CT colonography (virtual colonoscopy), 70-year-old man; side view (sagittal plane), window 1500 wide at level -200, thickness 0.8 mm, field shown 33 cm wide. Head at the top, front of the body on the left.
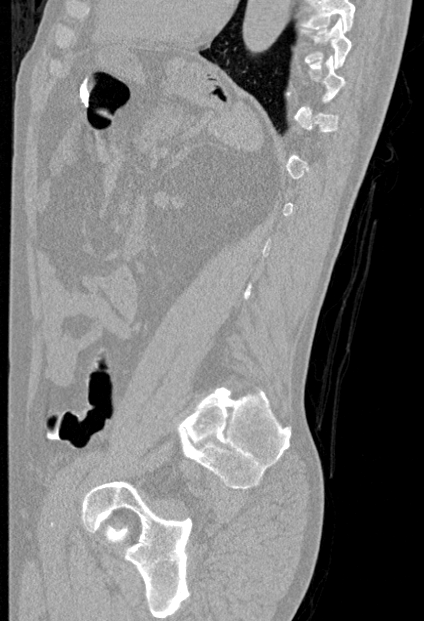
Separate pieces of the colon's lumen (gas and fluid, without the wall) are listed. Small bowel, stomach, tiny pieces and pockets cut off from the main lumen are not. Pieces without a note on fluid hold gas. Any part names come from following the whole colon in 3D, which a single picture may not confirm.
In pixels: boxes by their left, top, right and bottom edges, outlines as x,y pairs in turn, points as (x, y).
Position: prone (lying on the front), as the fluid layers on the front side.
The plane lies 4 cm left of the midline. The open lumen of the colon shows in 2 places.
| Part | Place | Width | Content |
| --- | --- | --- | --- |
| sigmoid colon | outline (95,372,107,374,110,383,111,413,109,417,104,418,102,427,91,433,86,443,80,447,75,446,68,439,46,439,45,432,60,428,67,412,75,416,79,423,95,407,89,400,91,375) | 1.7 cm | fluid fills about 5%, tagged (540 HU), up to 12 mm deep, fluid at (l=45, t=428, r=60, b=439) |
| transverse colon | outline (96,73,107,74,121,82,128,88,129,94,123,104,112,113,106,107,92,109,95,114,110,121,101,128,93,126,89,121,87,112,89,107,85,106,80,96,80,86,85,78,87,79,88,92,93,91,98,80,95,78) | 2.4 cm | fluid fills about 15%, contrast-tagged, about 1550 HU, up to 9 mm deep, fluid at (l=80, t=78, r=90, b=106) |